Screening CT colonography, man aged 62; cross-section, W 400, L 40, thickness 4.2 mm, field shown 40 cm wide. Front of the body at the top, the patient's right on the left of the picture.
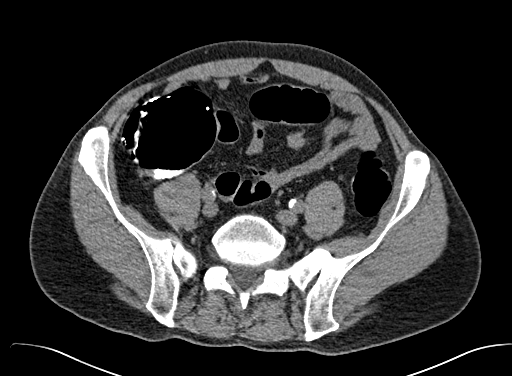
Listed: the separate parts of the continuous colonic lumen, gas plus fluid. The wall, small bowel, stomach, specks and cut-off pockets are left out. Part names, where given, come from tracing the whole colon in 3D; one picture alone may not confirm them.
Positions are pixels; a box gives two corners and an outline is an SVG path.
Position: supine (face up), as the fluid layers on the back side.
Height: about 5 cm below the top of the iliac crests. The open lumen of the colon shows in 5 places.
1. Cecum, on the patient's right: x1=124 y1=110 x2=136 y2=144; 0.7 cm wide; gas, with bright residue at its wall.
2. Cecum, on the patient's right: x1=139 y1=91 x2=215 y2=178; 5.1 cm wide; fluid fills about 5%, contrast-tagged, about 480 HU, up to 10 mm deep, fluid at x1=144 y1=166 x2=184 y2=178.
3. Sigmoid colon, on the patient's left: x1=251 y1=87 x2=328 y2=121; 2.4 cm wide; filled with gas.
4. Sigmoid-descending junction, on the patient's left: x1=354 y1=171 x2=389 y2=214; 2.3 cm wide; no fluid.
5. Sigmoid-descending junction, on the patient's left: x1=361 y1=160 x2=379 y2=166; 0.5 cm wide; filled with gas.
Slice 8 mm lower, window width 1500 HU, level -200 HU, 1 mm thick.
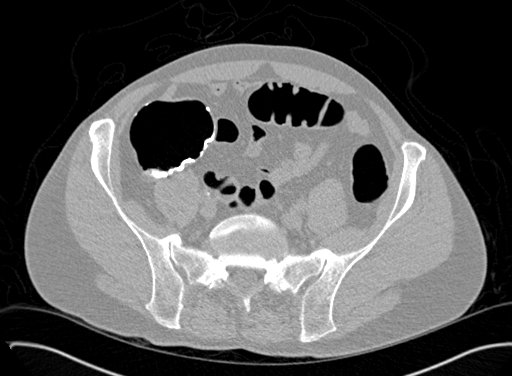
The open lumen of the colon shows in 4 places.
1. Cecum, on the patient's right: x1=130 y1=101 x2=213 y2=177; 5.3 cm wide; 10% of it is fluid, contrast-tagged, about 1150 HU, fluid at x1=203 y1=135 x2=213 y2=147 and x1=144 y1=157 x2=195 y2=177.
2. Sigmoid colon, on the patient's left: outline M273 83L278 88L289 83L294 96L300 88L326 96L318 111L316 122L309 126L304 118L299 125H293L290 112L285 115L284 122L281 123L276 121L273 111L268 120L254 116L248 105L251 95L265 84L272 91Z; 2.1 cm wide; filled with gas.
3. Sigmoid colon, on the patient's left: outline M332 100L341 106L343 111L342 116L337 122L333 124L323 125L322 121Z; 1.3 cm wide; gas only.
4. Sigmoid-descending junction, on the patient's left: x1=353 y1=145 x2=387 y2=201; 2.6 cm wide; gas only.
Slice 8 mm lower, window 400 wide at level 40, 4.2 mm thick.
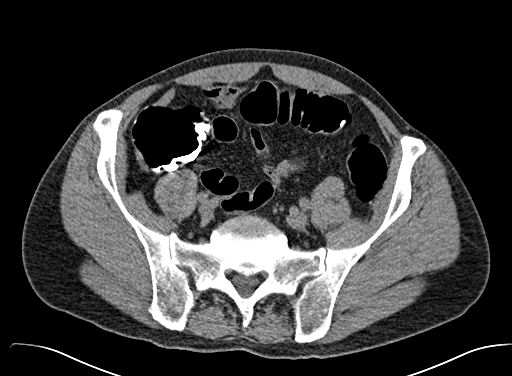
The open lumen of the colon shows in 5 places.
1. Cecum, on the patient's right: x1=134 y1=108 x2=204 y2=171; 4.1 cm wide; about 15% fluid, tagged (2160 HU), fluid at x1=195 y1=120 x2=204 y2=139 and x1=153 y1=145 x2=200 y2=171.
2. Sigmoid colon, near the midline: x1=241 y1=83 x2=274 y2=122; 1.7 cm wide; no fluid.
3. Sigmoid colon, on the patient's left: x1=280 y1=94 x2=287 y2=121; 0.6 cm wide; gas-filled, no fluid.
4. Sigmoid colon, on the patient's left: outline M303 90L306 97L310 93L312 97L315 95L320 100L327 96L345 105L346 113L341 117L336 127L330 130L322 127L312 130L310 129L312 124L309 121L303 126L305 109L302 106L299 109L298 121L296 123L292 121L297 91Z; 2.3 cm wide; no fluid.
5. Sigmoid-descending junction, on the patient's left: x1=350 y1=145 x2=385 y2=198; 2.6 cm wide; filled with gas.